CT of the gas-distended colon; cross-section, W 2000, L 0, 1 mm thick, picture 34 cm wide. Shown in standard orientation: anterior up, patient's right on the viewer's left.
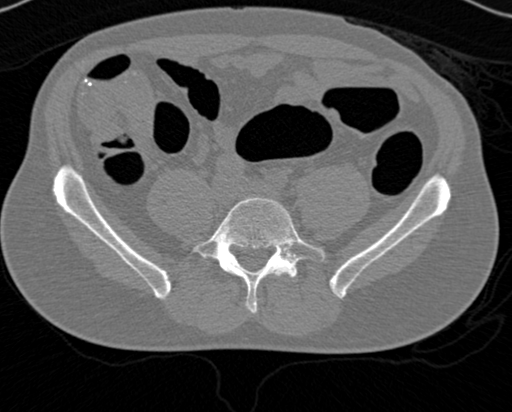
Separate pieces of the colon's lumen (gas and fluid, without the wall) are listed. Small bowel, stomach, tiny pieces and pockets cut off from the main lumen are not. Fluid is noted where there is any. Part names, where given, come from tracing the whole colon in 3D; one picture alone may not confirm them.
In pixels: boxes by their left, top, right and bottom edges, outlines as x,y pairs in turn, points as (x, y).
Position: prone (lying on the front), as the fluid layers on the front side.
Height: about 2 cm below the top of the iliac crests. Colon lumen: 4 pieces.
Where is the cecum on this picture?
On the patient's right, (l=105, t=152, r=142, b=183), 2.0 cm wide.
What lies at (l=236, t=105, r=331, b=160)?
Sigmoid colon, 3.4 cm wide.
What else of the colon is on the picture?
Sigmoid colon, on the patient's left, (l=322, t=65, r=398, b=132), 3.8 cm wide, 30% of it is fluid, untagged (30 HU), up to 17 mm deep, fluid at (l=327, t=65, r=392, b=89).
Sigmoid-descending junction, on the patient's left, (l=372, t=132, r=421, b=194), 2.9 cm wide.